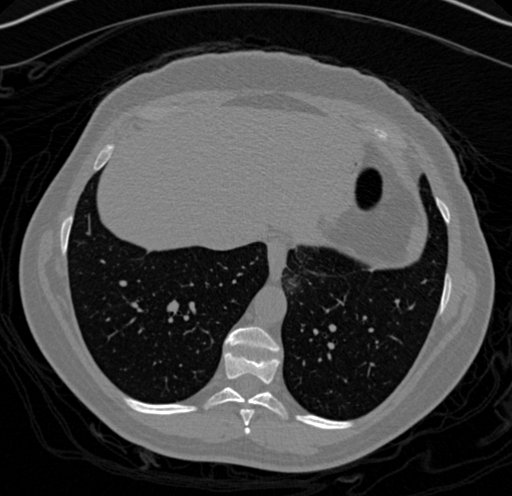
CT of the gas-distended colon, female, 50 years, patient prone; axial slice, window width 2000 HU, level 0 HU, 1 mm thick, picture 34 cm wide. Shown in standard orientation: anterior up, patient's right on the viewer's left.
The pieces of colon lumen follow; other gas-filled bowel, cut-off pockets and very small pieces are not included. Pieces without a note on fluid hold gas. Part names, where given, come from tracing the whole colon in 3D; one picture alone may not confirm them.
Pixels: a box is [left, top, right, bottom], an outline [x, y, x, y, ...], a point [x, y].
Level: about 19 cm above the top of the iliac crests. Colon lumen: one piece.
Splenic flexure, on the patient's left, at [356, 169, 381, 208]: 1.6 cm wide.